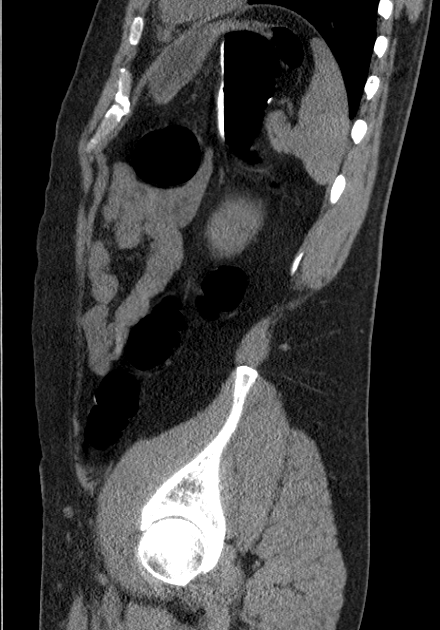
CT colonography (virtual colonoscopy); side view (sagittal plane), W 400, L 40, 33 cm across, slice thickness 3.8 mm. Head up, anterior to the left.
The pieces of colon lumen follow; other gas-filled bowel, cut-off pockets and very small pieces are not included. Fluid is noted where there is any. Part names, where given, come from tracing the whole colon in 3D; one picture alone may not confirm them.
Pixels: a box is [left, top, right, bottom], an outline [x, y, x, y, ...], a point [x, y].
Position: prone (face down), as the fluid layers on the anterior side.
The plane lies 9 cm left of the midline. The open lumen of the colon shows in 5 places.
1. Loop of colon: outline [115, 375, 120, 375, 131, 382, 134, 387, 135, 408, 131, 415, 119, 410, 117, 414, 124, 419, 124, 425, 114, 429, 113, 438, 102, 443, 96, 442, 90, 433, 90, 417, 96, 407, 103, 411, 108, 406, 98, 401, 97, 394, 103, 383]; 2.4 cm wide.
2. Loop of colon: outline [163, 306, 171, 308, 178, 314, 179, 326, 168, 324, 175, 332, 176, 340, 168, 347, 166, 355, 158, 361, 137, 364, 129, 356, 133, 332, 146, 319, 156, 318, 157, 310]; 2.9 cm wide.
3. Loop of colon: [137, 130, 197, 183]; 3.3 cm wide.
4. Loop of colon: [202, 268, 244, 313]; 2.7 cm wide.
5. Loop of colon: [219, 34, 275, 148]; 3.9 cm wide; 10% of it is fluid, contrast-tagged, about 570 HU, up to 5 mm deep, fluid at [221, 49, 226, 72] and [219, 89, 225, 134].